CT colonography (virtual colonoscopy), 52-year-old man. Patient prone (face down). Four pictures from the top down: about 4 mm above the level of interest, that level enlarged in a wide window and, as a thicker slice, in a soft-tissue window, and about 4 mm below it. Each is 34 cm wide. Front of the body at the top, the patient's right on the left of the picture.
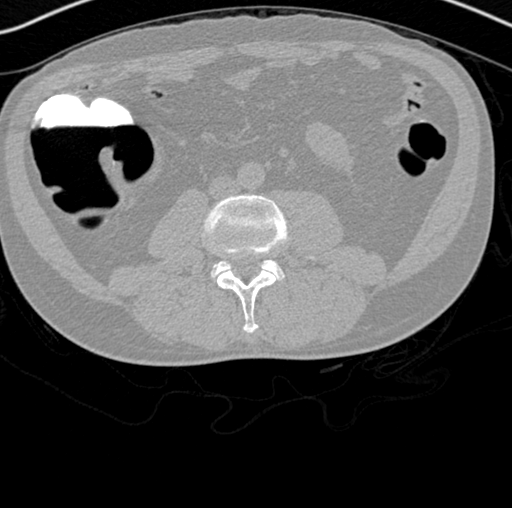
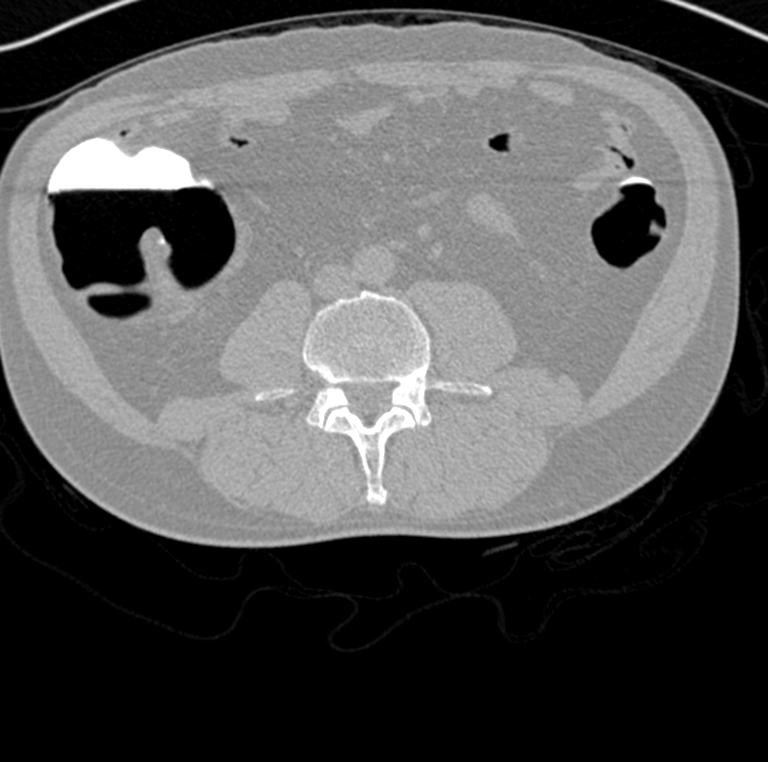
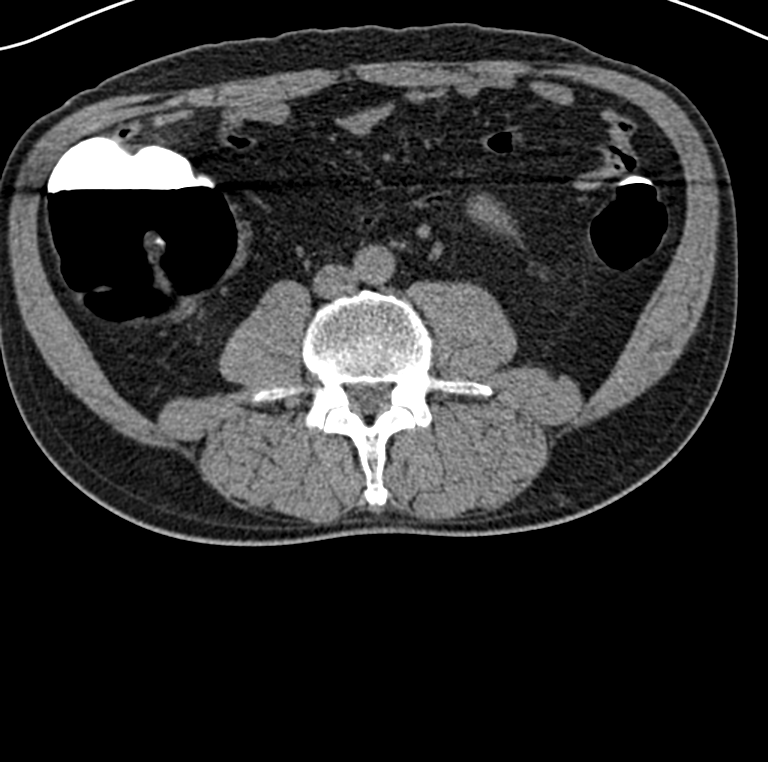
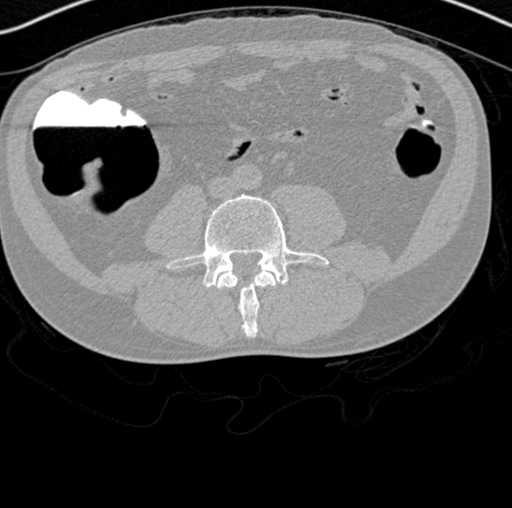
Level: about 2 cm above the top of the iliac crests.
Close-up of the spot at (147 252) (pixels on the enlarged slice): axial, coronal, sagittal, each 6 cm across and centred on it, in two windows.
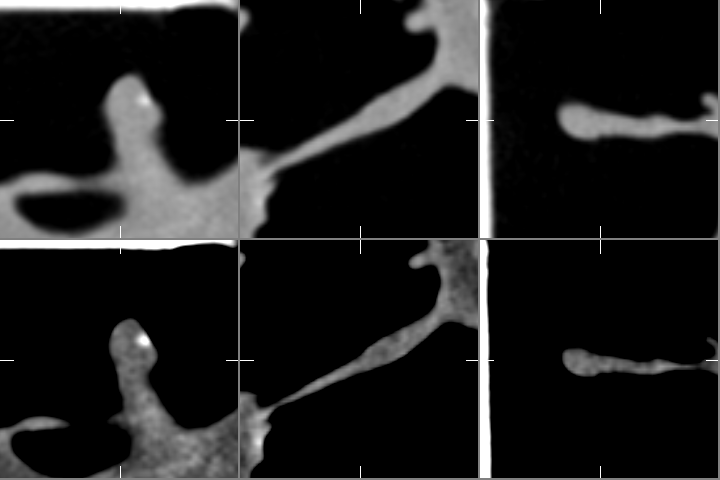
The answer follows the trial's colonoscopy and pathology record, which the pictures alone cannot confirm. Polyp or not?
No polyp was recorded on CT or at colonoscopy, so this is likely a fold or residue.